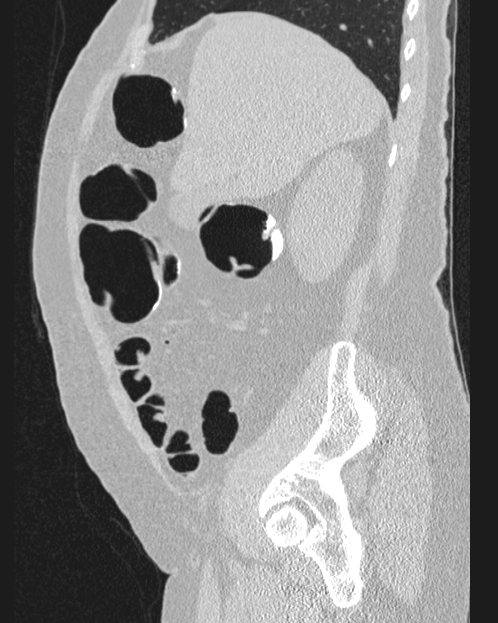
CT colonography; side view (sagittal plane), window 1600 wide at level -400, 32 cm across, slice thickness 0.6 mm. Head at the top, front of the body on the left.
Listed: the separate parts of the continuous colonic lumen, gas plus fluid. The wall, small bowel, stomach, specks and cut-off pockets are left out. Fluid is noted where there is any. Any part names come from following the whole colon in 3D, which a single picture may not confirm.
Boxes give (left top right bottom), outlines (x y x y ...) and points (x y), in pixels.
The fluid lies against the posterior wall of the bowel, so the patient is supine (lying on the back).
The plane lies 7 cm right of the midline. Colon lumen: 5 pieces.
Colon at (80 165 155 220): 3.2 cm wide. Colon at (80 225 157 322): 3.9 cm wide, gas-filled; some tagged residue lies along the wall. Colon at (113 75 186 147): 3.9 cm wide, a trace of fluid. Colon at (164 257 176 283): 0.8 cm wide. Colon at (201 205 282 277): 3.5 cm wide, about 10% fluid, tagged bright, near 1070 HU, up to 12 mm deep, fluid at (264 215 282 259).